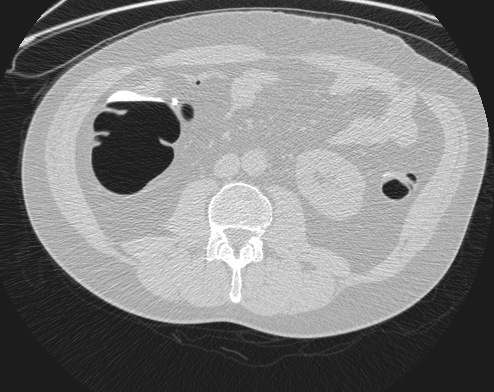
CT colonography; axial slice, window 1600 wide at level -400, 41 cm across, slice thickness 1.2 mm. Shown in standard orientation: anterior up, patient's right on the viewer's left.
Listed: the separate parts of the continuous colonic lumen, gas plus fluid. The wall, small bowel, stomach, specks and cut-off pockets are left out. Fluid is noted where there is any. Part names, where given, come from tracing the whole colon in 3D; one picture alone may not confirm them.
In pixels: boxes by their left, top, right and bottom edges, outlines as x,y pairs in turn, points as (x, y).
Position: prone, as the fluid layers on the anterior side.
The slice lies about 4 cm above the top of the iliac crests. The open lumen of the colon shows in 3 places.
Ascending colon, on the patient's right, at (l=92, t=91, r=179, b=193): 5.0 cm wide, 5% of it is fluid, tagged bright, near 1010 HU, up to 11 mm deep, fluid at (l=109, t=91, r=164, b=103). Ascending colon running into the cecum, on the patient's right, at (l=182, t=104, r=192, b=118): 0.7 cm wide. Descending colon, on the patient's left, at (l=383, t=180, r=407, b=198): 1.4 cm wide.